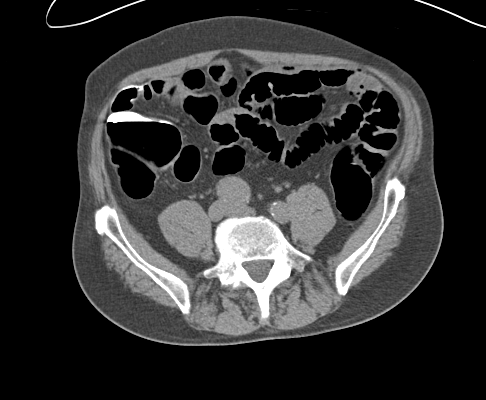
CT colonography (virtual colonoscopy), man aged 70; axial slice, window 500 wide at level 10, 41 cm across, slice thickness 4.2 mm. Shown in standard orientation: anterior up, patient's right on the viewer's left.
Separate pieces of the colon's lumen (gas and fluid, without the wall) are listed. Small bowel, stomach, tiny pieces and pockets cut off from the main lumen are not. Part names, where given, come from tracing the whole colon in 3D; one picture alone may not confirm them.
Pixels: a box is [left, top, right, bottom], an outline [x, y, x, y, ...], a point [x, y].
The fluid lies against the front wall of the bowel, so the patient is prone (face down).
The slice lies about 2 cm below the iliac crests. 3 separate pieces of colon lumen.
Cecum, on the patient's right, at outline [119, 112, 131, 112, 144, 118, 164, 121, 179, 136, 180, 143, 177, 151, 163, 162, 156, 156, 158, 152, 154, 148, 146, 144, 133, 146, 115, 138, 108, 131, 108, 119, 112, 114]: 2.7 cm wide, fluid fills about 15%, tagged (1120 HU), up to 11 mm deep, fluid at [108, 112, 152, 124]. Upper cecum or lowest ascending colon, on the patient's right, at outline [113, 151, 127, 156, 150, 172, 153, 179, 151, 182, 151, 189, 147, 194, 140, 197, 134, 197, 126, 191, 122, 184, 123, 177, 120, 173, 121, 164, 113, 160]: 2.4 cm wide, no fluid. Junction of the sigmoid and descending colon, on the patient's left, at [332, 154, 370, 217]: 3.0 cm wide, filled with gas.